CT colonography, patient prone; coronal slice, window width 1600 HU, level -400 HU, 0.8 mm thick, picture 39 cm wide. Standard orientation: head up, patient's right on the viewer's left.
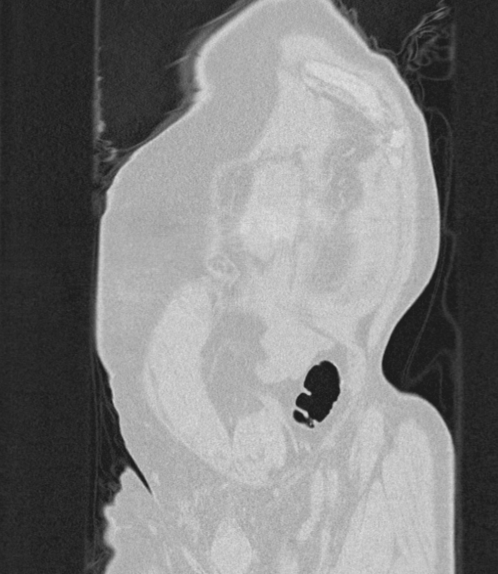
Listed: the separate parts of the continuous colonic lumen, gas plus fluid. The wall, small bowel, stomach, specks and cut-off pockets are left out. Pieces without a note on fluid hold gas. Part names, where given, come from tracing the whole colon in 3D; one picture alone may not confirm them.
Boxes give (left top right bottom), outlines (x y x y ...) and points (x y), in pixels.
2 separate pieces of colon lumen.
1. Sigmoid colon, on the patient's left: (294 411 309 424); 0.6 cm wide.
2. Sigmoid colon, on the patient's left: outline (324 361 331 363 336 369 338 394 331 403 328 412 318 421 312 419 308 411 297 405 296 401 302 393 307 396 312 394 304 386 307 374 314 366 320 365); 2.5 cm wide.